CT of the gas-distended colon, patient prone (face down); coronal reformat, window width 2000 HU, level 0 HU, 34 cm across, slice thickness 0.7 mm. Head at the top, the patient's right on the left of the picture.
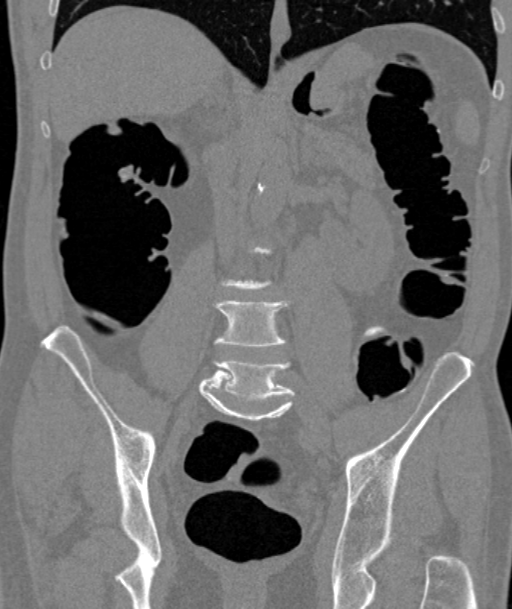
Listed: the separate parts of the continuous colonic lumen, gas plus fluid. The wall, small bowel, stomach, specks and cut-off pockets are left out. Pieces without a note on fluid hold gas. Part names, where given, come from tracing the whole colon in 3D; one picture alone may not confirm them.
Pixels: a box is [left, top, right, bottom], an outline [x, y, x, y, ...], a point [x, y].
8 separate pieces of colon lumen.
Stretch from the right colic (hepatic) flexure to the upper cecum or lowest ascending colon, on the patient's right, at [58, 118, 187, 326]: 5.5 cm wide. Rectosigmoid region at outline [212, 422, 221, 422, 248, 431, 256, 439, 257, 445, 252, 452, 241, 452, 219, 479, 207, 482, 190, 476, 185, 470, 185, 462, 196, 437, 202, 436, 204, 428]: 2.9 cm wide. Rectum, near the midline, at [185, 491, 300, 561]: 4.3 cm wide. Rectum, near the midline, at [242, 460, 278, 483]: 1.5 cm wide. Sigmoid-descending junction, on the patient's left, at [357, 337, 409, 400]: 2.9 cm wide. Descending colon near the left colic (splenic) flexure, on the patient's left, at outline [388, 64, 415, 68, 429, 80, 432, 95, 418, 108, 426, 115, 427, 124, 434, 126, 441, 146, 431, 157, 444, 156, 449, 163, 448, 174, 440, 178, 447, 181, 441, 189, 447, 194, 458, 191, 466, 208, 465, 215, 451, 217, 454, 222, 466, 220, 469, 228, 469, 245, 458, 252, 464, 258, 462, 269, 439, 268, 433, 264, 441, 263, 445, 257, 419, 257, 413, 253, 407, 232, 414, 226, 406, 224, 404, 215, 409, 210, 394, 199, 403, 190, 389, 186, 378, 162, 368, 128, 368, 112, 377, 94, 394, 96, 377, 87]: 3.8 cm wide. Descending colon, on the patient's left, at [402, 270, 463, 318]: 2.8 cm wide. Sigmoid-descending junction, on the patient's left, at [404, 339, 421, 363]: 1.0 cm wide.